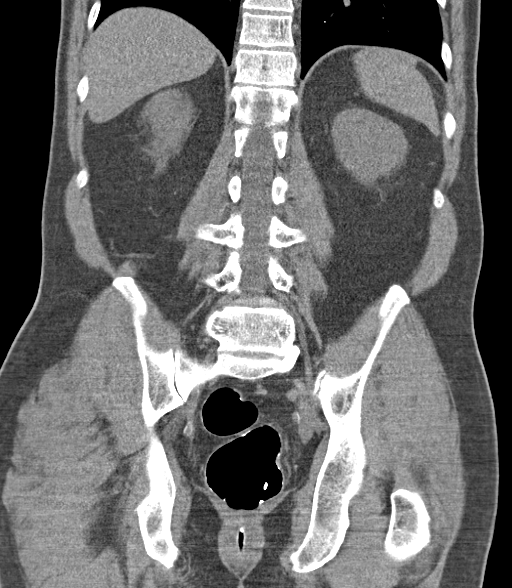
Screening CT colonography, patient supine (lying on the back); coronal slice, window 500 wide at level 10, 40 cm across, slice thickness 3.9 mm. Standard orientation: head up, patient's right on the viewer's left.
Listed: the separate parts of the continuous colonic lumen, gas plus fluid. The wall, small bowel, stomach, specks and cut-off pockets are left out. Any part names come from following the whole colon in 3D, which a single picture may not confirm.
Boxes give (left top right bottom), outlines (x y x y ...) and points (x y), in pixels.
The open lumen of the colon shows in 2 places.
| Part | Side | Place | Width | Content |
| --- | --- | --- | --- | --- |
| upper rectum or lowest sigmoid colon | - | (203 389 256 433) | 3.0 cm | filled with gas |
| rectum | near the midline | (207 427 281 508) | 4.0 cm | gas-filled; some tagged residue lies along the wall |